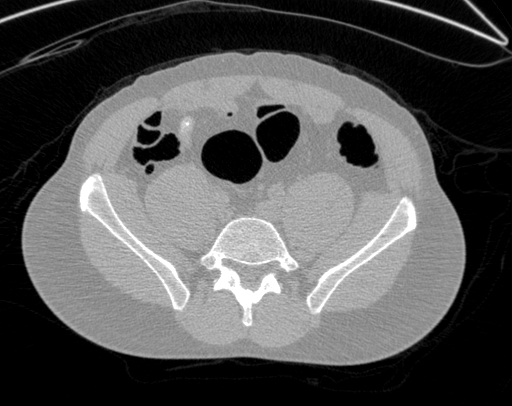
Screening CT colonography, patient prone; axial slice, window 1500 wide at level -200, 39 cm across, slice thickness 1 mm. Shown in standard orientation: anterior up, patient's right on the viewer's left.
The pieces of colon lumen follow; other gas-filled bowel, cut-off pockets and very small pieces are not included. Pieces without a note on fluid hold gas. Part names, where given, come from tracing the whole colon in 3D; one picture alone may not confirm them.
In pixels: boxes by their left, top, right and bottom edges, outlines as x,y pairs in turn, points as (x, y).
Height: about 3 cm below the iliac crests. 3 separate pieces of colon lumen.
Sigmoid colon, near the midline, at (l=202, t=131, r=261, b=182): 3.7 cm wide. Sigmoid colon, near the midline, at (l=257, t=112, r=298, b=161): 2.8 cm wide. Sigmoid-descending junction, on the patient's left, at (l=338, t=123, r=376, b=166): 2.3 cm wide.